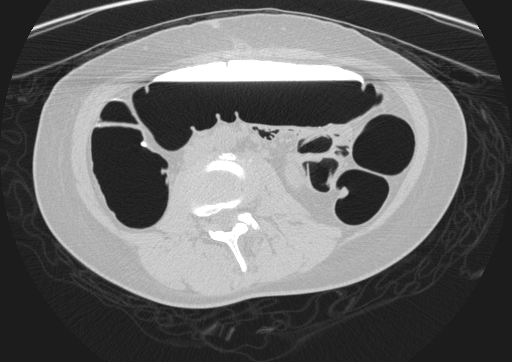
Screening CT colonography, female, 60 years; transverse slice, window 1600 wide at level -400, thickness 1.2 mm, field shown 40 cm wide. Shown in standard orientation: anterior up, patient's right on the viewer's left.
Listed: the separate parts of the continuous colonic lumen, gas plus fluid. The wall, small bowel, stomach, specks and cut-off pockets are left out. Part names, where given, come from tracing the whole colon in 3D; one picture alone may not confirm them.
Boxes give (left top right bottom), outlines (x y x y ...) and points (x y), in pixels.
The fluid lies against the anterior wall of the bowel, so the patient is prone (face down).
Level: about 5 cm above the iliac crests. Colon lumen: 5 pieces.
1. Ascending colon near the hepatic flexure, on the patient's right: (92 127 167 227); 4.8 cm wide; filled with gas.
2. Ascending colon, on the patient's right: (101 102 136 122); 1.5 cm wide; filled with gas.
3. Transverse colon, across the midline: outline (230 60 339 67 360 76 362 92 370 84 381 98 345 122 323 125 250 122 243 120 237 110 233 112 234 120 227 121 216 112 216 121 210 127 197 129 190 125 191 133 181 146 162 146 140 118 134 93 143 87 147 94 154 79 167 72); 4.9 cm wide; fluid fills about 25%, tagged (740 HU), up to 20 mm deep, fluid at (154 60 362 84).
4. Descending colon, on the patient's left: (335 170 388 224); 2.9 cm wide; gas only.
5. Transverse colon, on the patient's left: (353 115 414 174); 4.2 cm wide; gas-filled, no fluid.
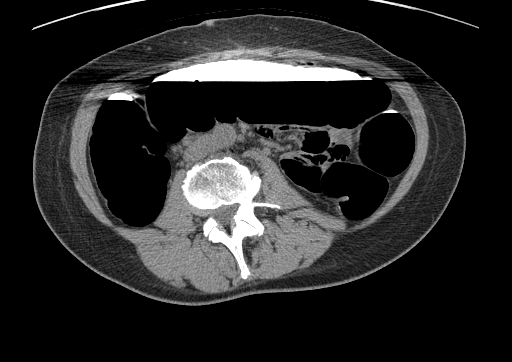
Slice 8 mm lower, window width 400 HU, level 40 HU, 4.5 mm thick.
4 separate pieces of colon lumen.
1. Ascending colon, on the patient's right: (91 93 169 224); 4.6 cm wide; under 5% fluid, tagged bright, near 1040 HU, up to 8 mm deep, fluid at (107 93 132 102).
2. Transverse colon, across the midline: (147 60 389 135); 4.7 cm wide; fluid fills about 25%, tagged (710 HU), up to 20 mm deep, fluid at (154 60 370 84).
3. Descending colon, on the patient's left: (323 165 386 217); 2.8 cm wide; gas only.
4. Transverse colon, on the patient's left: (363 114 413 174); 3.9 cm wide; gas, with bright residue at its wall.
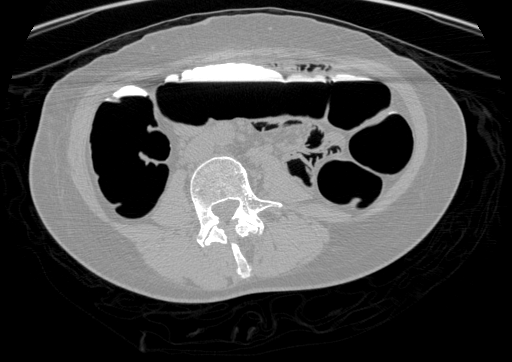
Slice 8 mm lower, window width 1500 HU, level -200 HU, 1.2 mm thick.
Colon lumen: 4 pieces.
1. Ascending colon, on the patient's right: (90 86 169 217); 4.2 cm wide; about 5% fluid, tagged (780 HU), up to 14 mm deep, fluid at (106 86 146 103).
2. Transverse colon, across the midline: (157 63 389 129); 4.3 cm wide; about 25% fluid, tagged bright, near 710 HU, up to 18 mm deep, fluid at (165 63 371 85).
3. Descending colon, on the patient's left: (318 161 381 207); 3.2 cm wide; filled with gas.
4. Transverse colon, on the patient's left: (349 115 412 173); 3.9 cm wide; gas-filled, no fluid.